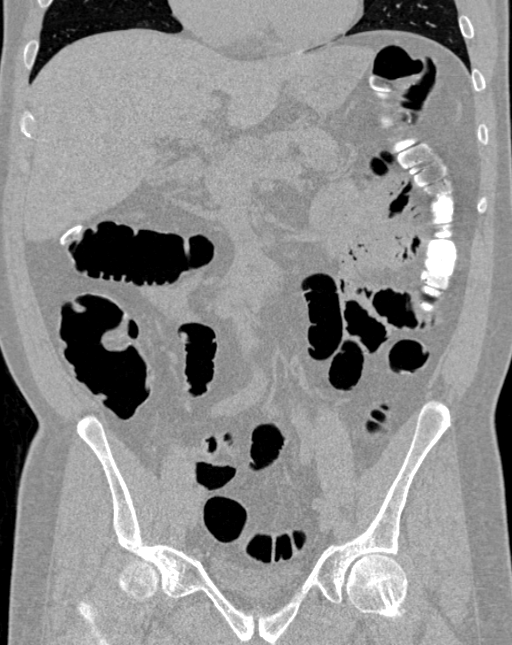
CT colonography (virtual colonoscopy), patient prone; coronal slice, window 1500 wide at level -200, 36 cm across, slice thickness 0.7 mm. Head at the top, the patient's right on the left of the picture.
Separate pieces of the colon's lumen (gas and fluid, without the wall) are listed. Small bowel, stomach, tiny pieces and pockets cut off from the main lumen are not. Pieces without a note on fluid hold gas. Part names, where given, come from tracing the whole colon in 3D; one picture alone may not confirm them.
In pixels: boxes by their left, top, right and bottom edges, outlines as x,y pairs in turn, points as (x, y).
Colon lumen: 11 pieces.
1. Cecum, on the patient's right: outline (85,295,107,300,122,313,116,326,100,336,99,343,104,349,122,352,131,346,144,363,143,386,148,393,128,418,121,418,104,403,108,398,105,393,94,393,80,381,74,364,66,358,68,344,61,336,62,308,69,305,73,312,84,313,87,308,78,299); 3.3 cm wide.
2. Transverse colon, on the patient's right: (l=73, t=222, r=212, b=284); 3.4 cm wide.
3. Sigmoid colon, near the midline: (l=204, t=497, r=245, b=542); 2.6 cm wide.
4. Sigmoid colon, near the midline: (l=247, t=535, r=270, b=561); 1.5 cm wide.
5. Sigmoid colon, near the midline: (l=275, t=535, r=291, b=560); 1.0 cm wide.
6. Sigmoid colon, on the patient's left: (l=293, t=531, r=303, b=547); 0.6 cm wide.
7. Transverse colon, on the patient's left: (l=371, t=159, r=386, b=174); 0.8 cm wide.
8. Splenic flexure, on the patient's left: (l=373, t=46, r=422, b=78); 2.2 cm wide.
9. Descending colon, on the patient's left: (l=389, t=340, r=427, b=370); 2.0 cm wide.
10. Descending colon, on the patient's left: outline (407,139,413,139,419,145,425,144,444,168,443,178,452,201,448,223,450,235,447,238,454,246,455,258,446,278,446,288,440,289,437,296,424,292,426,283,422,274,427,269,429,243,438,238,435,235,437,226,441,224,433,221,434,197,425,186,416,183,410,169,399,160,400,152,395,151,395,145); 2.0 cm wide; fluid-filled, almost no gas, contrast-tagged, about 750 HU.
11. Splenic flexure, on the patient's left: outline (429,59,434,67,434,77,433,82,429,87,425,97,421,101,420,107,416,109,404,106,404,102,410,101,405,95,408,93,411,86,419,85,423,77,429,71); 1.2 cm wide.